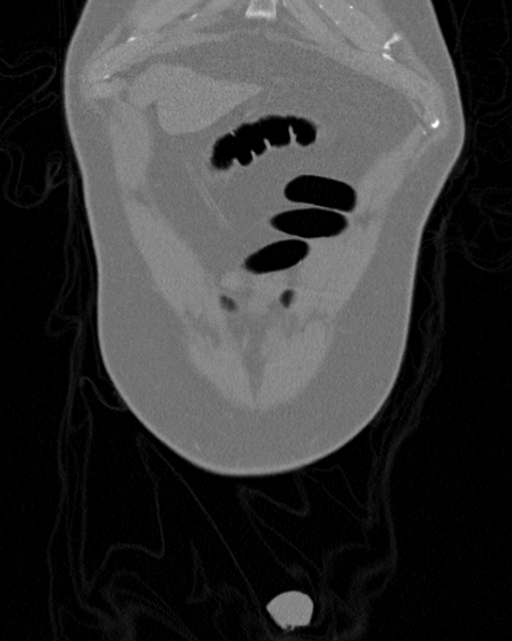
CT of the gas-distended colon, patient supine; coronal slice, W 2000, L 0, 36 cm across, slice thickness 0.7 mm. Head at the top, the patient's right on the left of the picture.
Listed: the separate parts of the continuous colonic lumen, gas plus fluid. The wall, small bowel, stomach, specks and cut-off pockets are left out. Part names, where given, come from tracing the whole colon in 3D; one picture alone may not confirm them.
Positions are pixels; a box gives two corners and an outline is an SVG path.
Colon lumen: one piece.
1. Transverse colon, near the midline: outline M270 117H294L296 120H303L311 125L314 138L306 144L300 143L297 141V133L289 124L287 143L271 144L264 137V149L259 153L251 149V159L246 164H242L236 157L231 158L224 167L214 164L215 147L219 140L228 135L234 137L235 132L243 125L259 123Z; 1.8 cm wide; no fluid.